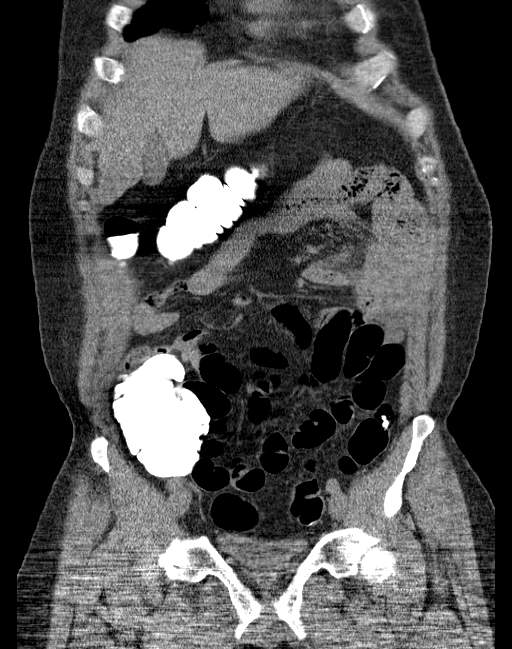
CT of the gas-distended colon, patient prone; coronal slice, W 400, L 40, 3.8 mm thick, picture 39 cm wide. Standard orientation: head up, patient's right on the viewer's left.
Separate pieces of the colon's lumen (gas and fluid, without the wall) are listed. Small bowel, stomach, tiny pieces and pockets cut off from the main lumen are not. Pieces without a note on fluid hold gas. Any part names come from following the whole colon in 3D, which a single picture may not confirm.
Positions are pixels; a box gives two corners and an outline is an SVG path.
Colon lumen: 7 pieces.
| Part | Side | Place | Width | Content |
| --- | --- | --- | --- | --- |
| colonic loop | on the patient's right | x1=108 y1=219 x2=137 y2=257 | 1.9 cm | fluid fills about 70%, contrast-tagged, about 840 HU, fluid at x1=108 y1=230 x2=137 y2=257 |
| colonic loop | on the patient's right | x1=113 y1=355 x2=208 y2=473 | 5.0 cm | filled with fluid, contrast-tagged, about 1010 HU |
| colonic loop | on the patient's right | outline M232 172L245 174L251 184V194L241 198L239 213L228 226H221L213 238L195 244L182 255L164 254L158 240L171 210L188 200L189 190L201 178H214L226 185Z | 3.6 cm | filled with fluid, contrast-tagged, about 1680 HU |
| colonic loop | near the midline | x1=212 y1=495 x2=254 y2=528 | 2.3 cm | gas |
| colonic loop | on the patient's left | outline M318 499L320 500V510L317 516L307 523L303 522L305 515L299 508H297L294 512L292 510L297 500H303L304 503L314 502Z | 1.2 cm | gas |
| colonic loop | on the patient's left | x1=299 y1=481 x2=315 y2=492 | 0.7 cm | gas |
| colonic loop | on the patient's left | outline M366 420L372 421L375 426L384 432L386 440L382 449L373 454L365 462H360L350 452L349 446L351 439Z | 2.2 cm | gas |